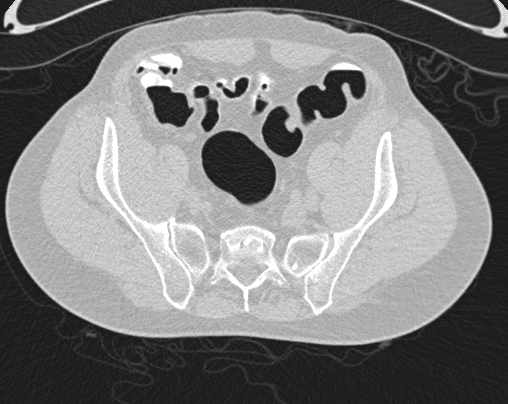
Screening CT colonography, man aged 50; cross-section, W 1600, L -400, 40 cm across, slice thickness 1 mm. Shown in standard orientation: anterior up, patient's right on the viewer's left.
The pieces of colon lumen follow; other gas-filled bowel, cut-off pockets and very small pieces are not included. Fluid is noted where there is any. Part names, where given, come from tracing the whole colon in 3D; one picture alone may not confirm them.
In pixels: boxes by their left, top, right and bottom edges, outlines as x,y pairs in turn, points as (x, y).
The fluid lies against the front wall of the bowel, so the patient is prone.
The slice lies about 6 cm below the top of the iliac crests. The open lumen of the colon shows in 4 places.
Loop of colon, on the patient's right, at outline (147,72,155,73,165,80,169,80,171,82,169,88,171,93,184,95,187,107,192,110,182,125,159,120,147,87,142,82,142,78): 2.3 cm wide, 20% of it is fluid, tagged (540 HU), up to 13 mm deep, fluid at (l=142, t=72, r=171, b=88). Rectosigmoid region, near the midline, at (l=202, t=131, r=274, b=203): 4.3 cm wide. Sigmoid colon, near the midline, at outline (277,107,282,107,287,114,287,117,283,121,284,127,290,133,293,133,297,128,301,134,298,146,287,156,278,154,272,150,265,141,262,132,269,114): 1.9 cm wide. Sigmoid colon, on the patient's left, at outline (341,63,360,69,364,79,362,94,359,97,354,96,350,84,344,81,340,85,345,100,342,112,324,117,318,109,314,109,314,118,305,120,298,103,299,94,310,86,316,86,324,91,326,89,325,77,332,67): 2.1 cm wide, 10% of it is fluid, tagged (680 HU), up to 7 mm deep, fluid at (l=331, t=63, r=360, b=71).